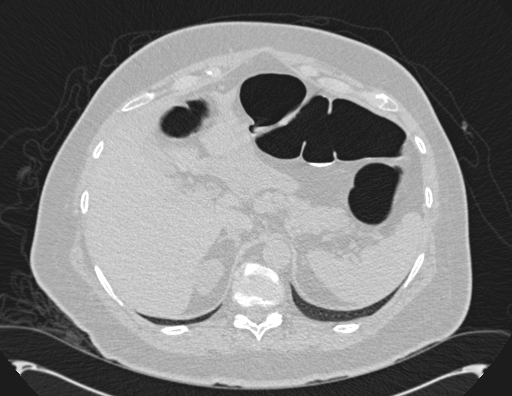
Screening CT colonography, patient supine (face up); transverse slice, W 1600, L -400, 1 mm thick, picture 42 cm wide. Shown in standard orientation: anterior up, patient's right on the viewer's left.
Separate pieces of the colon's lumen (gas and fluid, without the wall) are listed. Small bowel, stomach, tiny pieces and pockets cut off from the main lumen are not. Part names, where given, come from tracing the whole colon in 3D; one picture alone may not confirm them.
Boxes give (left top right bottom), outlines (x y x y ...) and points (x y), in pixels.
The slice lies about 17 cm above the iliac crests. 4 separate pieces of colon lumen.
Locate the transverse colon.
On the patient's right, outline (192 101 200 101 205 107 198 124 185 135 174 136 165 132 162 128 162 123 163 119 169 112 175 107 182 107 189 110 190 106 188 102), 2.2 cm wide, filled with gas; near the midline, (240 74 305 131), 4.0 cm wide, gas only.
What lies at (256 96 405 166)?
Descending colon running into the left colic (splenic) flexure, 4.3 cm wide, under 5% fluid, contrast-tagged, about 560 HU, up to 4 mm deep, fluid at (311 162 330 166).
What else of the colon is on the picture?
Descending colon, on the patient's left, (349 163 399 223), 3.4 cm wide, gas-filled, no fluid.